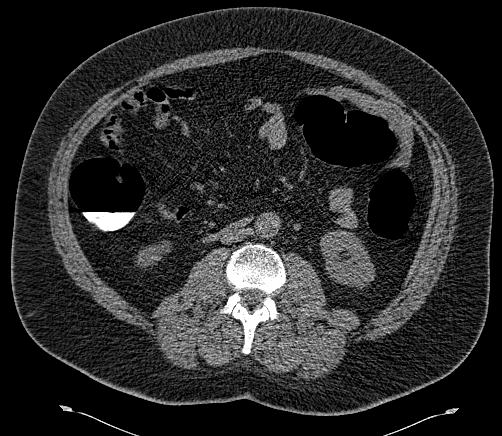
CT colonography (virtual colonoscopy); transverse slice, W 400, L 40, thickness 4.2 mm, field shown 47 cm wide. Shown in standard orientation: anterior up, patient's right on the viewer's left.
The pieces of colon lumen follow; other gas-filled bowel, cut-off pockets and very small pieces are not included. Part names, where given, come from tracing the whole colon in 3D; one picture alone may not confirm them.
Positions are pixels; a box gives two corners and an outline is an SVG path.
Patient supine: fluid settles along the back wall.
The slice lies about 6 cm above the iliac crests. 3 separate pieces of colon lumen.
| Part | Side | Place | Width | Content |
| --- | --- | --- | --- | --- |
| ascending colon | on the patient's right | x1=70 y1=159 x2=142 y2=230 | 4.2 cm | 20% of it is fluid, tagged bright, near 550 HU, up to 20 mm deep, fluid at x1=84 y1=210 x2=132 y2=230 |
| sigmoid colon | on the patient's left | x1=298 y1=97 x2=392 y2=165 | 4.3 cm | filled with gas |
| descending colon | on the patient's left | x1=369 y1=174 x2=413 y2=237 | 3.7 cm | no fluid |
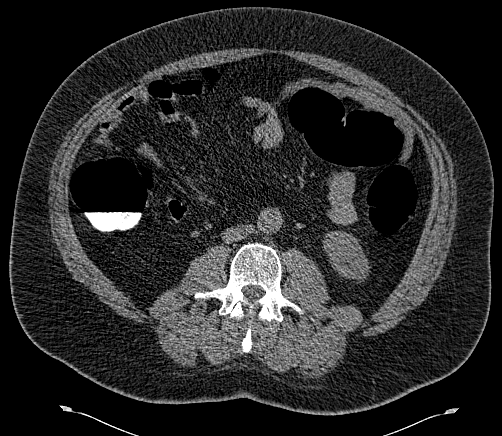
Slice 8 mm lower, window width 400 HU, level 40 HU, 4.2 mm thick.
The open lumen of the colon shows in 3 places.
| Part | Side | Place | Width | Content |
| --- | --- | --- | --- | --- |
| ascending colon | on the patient's right | x1=71 y1=159 x2=145 y2=230 | 5.8 cm | 20% of it is fluid, contrast-tagged, about 560 HU, up to 20 mm deep, fluid at x1=85 y1=210 x2=140 y2=230 |
| sigmoid colon | on the patient's left | outline M313 89L339 102L343 113L338 120L343 128L353 112L377 113L391 119L400 138L397 153L371 165L344 164L318 154L307 140L306 131L297 128L290 118L296 95Z | 4.8 cm | gas-filled, no fluid |
| descending colon | on the patient's left | x1=368 y1=166 x2=415 y2=231 | 3.8 cm | gas-filled, no fluid |
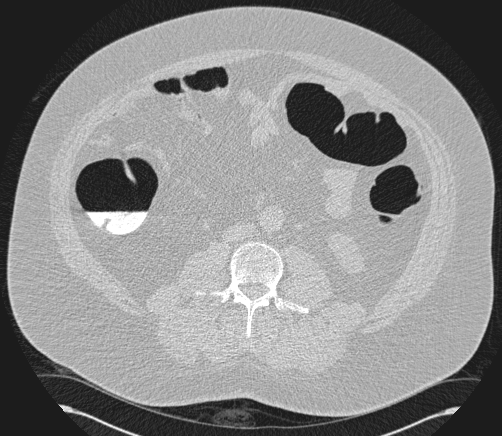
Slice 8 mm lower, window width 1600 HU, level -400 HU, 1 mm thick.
3 separate pieces of colon lumen.
| Part | Side | Place | Width | Content |
| --- | --- | --- | --- | --- |
| ascending colon near the cecum | on the patient's right | x1=76 y1=158 x2=157 y2=234 | 5.0 cm | 25% of it is fluid, tagged (530 HU), up to 23 mm deep, fluid at x1=88 y1=210 x2=145 y2=234 |
| sigmoid colon | on the patient's left | outline M300 83L322 86L342 105L343 117L333 129L334 135L341 129L344 135L347 133V120L352 115L373 113L377 124L381 113H388L404 134V148L375 165L324 153L288 120L287 98Z | 4.5 cm | gas-filled, no fluid |
| descending colon | on the patient's left | x1=370 y1=166 x2=419 y2=213 | 3.8 cm | gas-filled, no fluid |